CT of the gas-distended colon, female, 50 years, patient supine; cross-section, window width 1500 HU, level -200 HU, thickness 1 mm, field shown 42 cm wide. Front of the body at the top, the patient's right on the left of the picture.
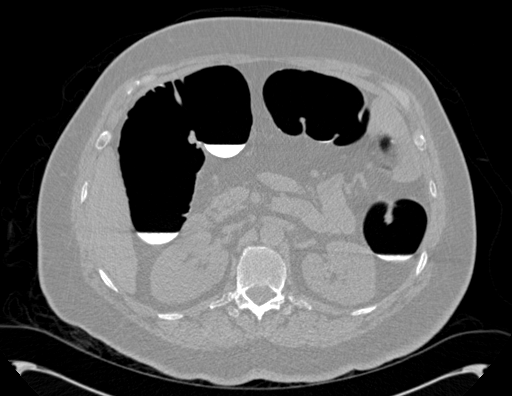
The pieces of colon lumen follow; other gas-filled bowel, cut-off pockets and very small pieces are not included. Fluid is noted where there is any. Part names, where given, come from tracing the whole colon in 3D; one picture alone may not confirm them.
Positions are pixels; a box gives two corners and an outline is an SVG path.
The slice lies about 12 cm above the iliac crests. 3 separate pieces of colon lumen.
1. Transverse colon running into the hepatic flexure, on the patient's right: outline M215 66L234 68L246 82L251 114L248 136L237 153L219 156L197 139L193 129L189 130L188 143L195 144L204 158L195 173L188 209L180 215L185 219L169 241L148 243L137 234L133 224L120 165L118 148L128 112L150 90L165 88L167 82L181 106L175 81L183 83L185 77Z; 6.1 cm wide; fluid fills about 5%, tagged bright, near 1210 HU, up to 11 mm deep, fluid at x1=205 y1=143 x2=244 y2=156 and x1=137 y1=231 x2=177 y2=244.
2. Transverse colon, on the patient's left: x1=263 y1=69 x2=368 y2=145; 4.5 cm wide.
3. Descending colon, on the patient's left: x1=364 y1=200 x2=426 y2=259; 3.1 cm wide; fluid fills about 5%, contrast-tagged, about 570 HU, up to 6 mm deep, fluid at x1=379 y1=253 x2=410 y2=259.
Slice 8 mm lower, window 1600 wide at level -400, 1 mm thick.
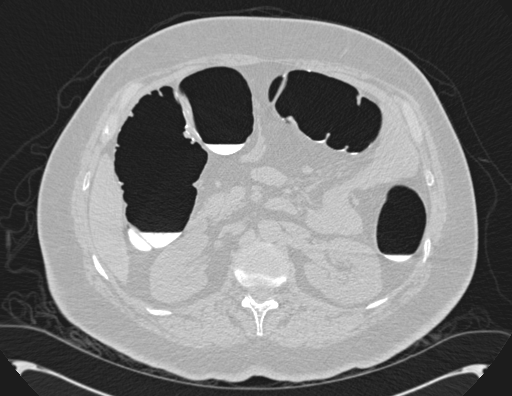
5 separate pieces of colon lumen.
1. Transverse colon running into the hepatic flexure, on the patient's right: x1=115 y1=86 x2=206 y2=251; 6.2 cm wide; 10% of it is fluid, tagged bright, near 750 HU, up to 19 mm deep, fluid at x1=129 y1=229 x2=180 y2=251.
2. Transverse colon, on the patient's right: x1=180 y1=67 x2=252 y2=153; 4.9 cm wide; fluid fills about 5%, tagged (1070 HU), up to 10 mm deep, fluid at x1=207 y1=142 x2=243 y2=153.
3. Transverse colon, near the midline: x1=269 y1=77 x2=281 y2=100; 0.6 cm wide.
4. Transverse colon, on the patient's left: outline M297 70L348 84L357 92L358 106L362 98L376 105L379 128L363 149L348 151L347 144L341 148L330 146L328 131L322 139H313L300 129L291 114L282 116L278 112L275 105L288 74Z; 4.7 cm wide; gas, with bright residue at its wall.
5. Descending colon, on the patient's left: x1=377 y1=186 x2=425 y2=260; 3.8 cm wide; fluid fills about 5%, tagged bright, near 620 HU, up to 6 mm deep, fluid at x1=385 y1=254 x2=410 y2=260.
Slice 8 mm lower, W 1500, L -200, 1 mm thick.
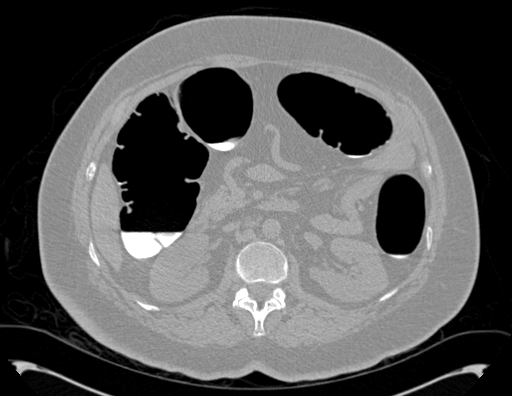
Colon lumen: 4 pieces.
1. Transverse colon running into the hepatic flexure, on the patient's right: outline M160 93L174 110L178 119L175 126L186 134L183 139L192 137L205 147L208 156L198 177L183 179L186 183H197L199 188L195 207L181 234L155 254L138 258L130 254L122 237L120 213L124 207L127 214L131 213L134 201L122 197L128 188L121 186L128 181L117 179L113 158L117 148L125 147L117 141L121 129L133 113L142 115L136 110L138 105Z; 5.6 cm wide; fluid fills about 10%, tagged (800 HU), up to 24 mm deep, fluid at x1=122 y1=230 x2=181 y2=258.
2. Transverse colon, on the patient's right: x1=180 y1=68 x2=252 y2=150; 5.8 cm wide; fluid fills about 5%, contrast-tagged, about 880 HU, up to 11 mm deep, fluid at x1=208 y1=137 x2=238 y2=150.
3. Transverse colon, on the patient's left: outline M300 73L331 78L374 100L390 121L388 138L367 153L351 154L341 150L340 141L336 146L328 144L322 138V128L317 136L310 134L278 96L281 81Z; 4.4 cm wide; gas, with bright residue at its wall.
4. Descending colon, on the patient's left: x1=376 y1=175 x2=424 y2=258; 3.8 cm wide; a little fluid, tagged (330 HU), up to 4 mm deep, fluid at x1=391 y1=254 x2=406 y2=258.